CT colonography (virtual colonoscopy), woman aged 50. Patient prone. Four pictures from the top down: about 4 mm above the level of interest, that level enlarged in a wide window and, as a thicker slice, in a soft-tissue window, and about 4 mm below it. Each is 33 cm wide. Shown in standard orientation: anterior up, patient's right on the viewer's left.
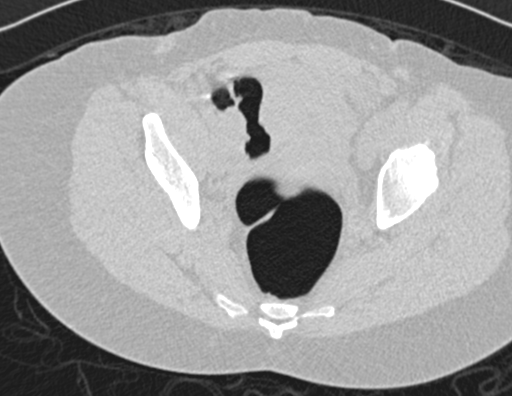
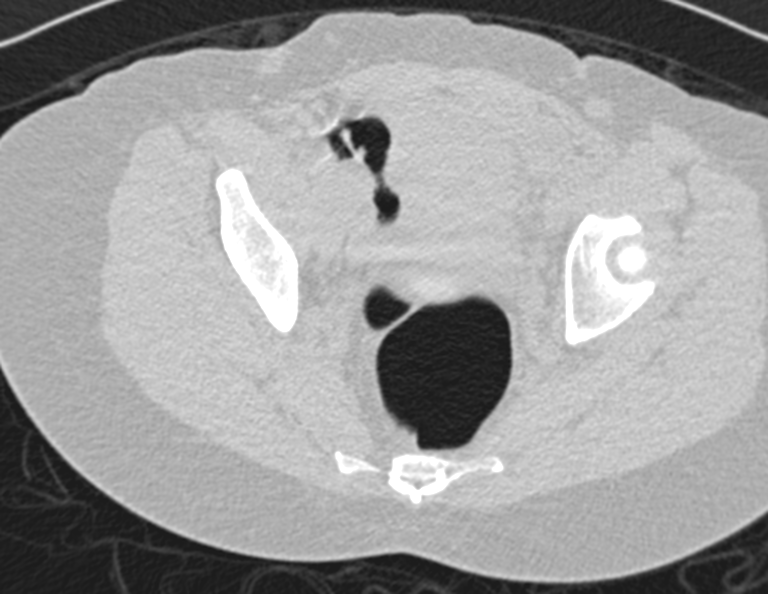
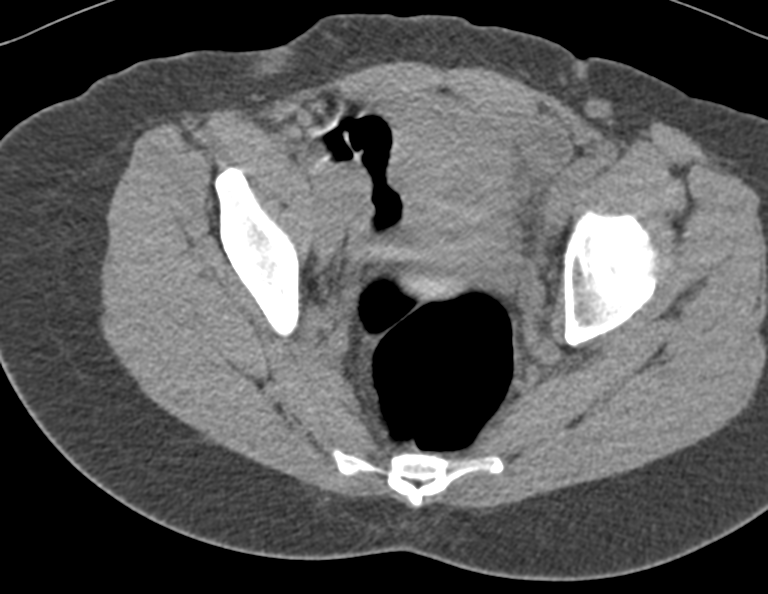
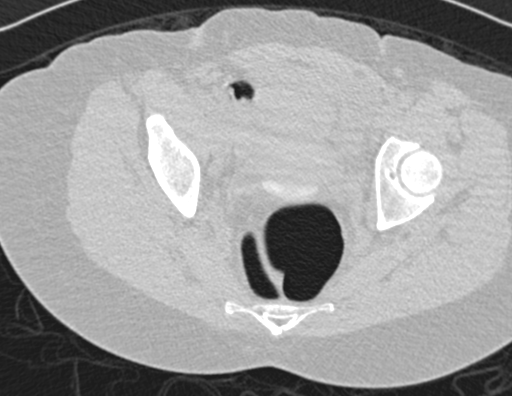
Height: about 10 cm below the iliac crests.
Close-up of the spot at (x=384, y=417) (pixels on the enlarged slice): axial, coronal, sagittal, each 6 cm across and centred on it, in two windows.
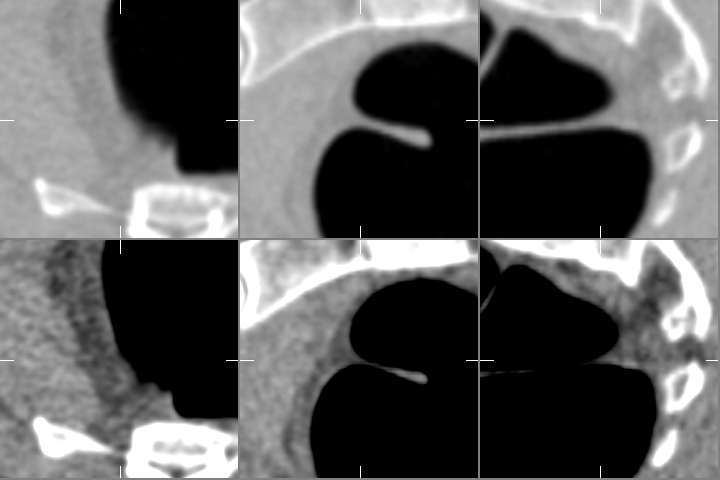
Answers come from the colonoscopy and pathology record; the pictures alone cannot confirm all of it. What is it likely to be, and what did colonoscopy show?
No polyp was recorded on CT colonography or optical colonoscopy, so a look-alike is likely.